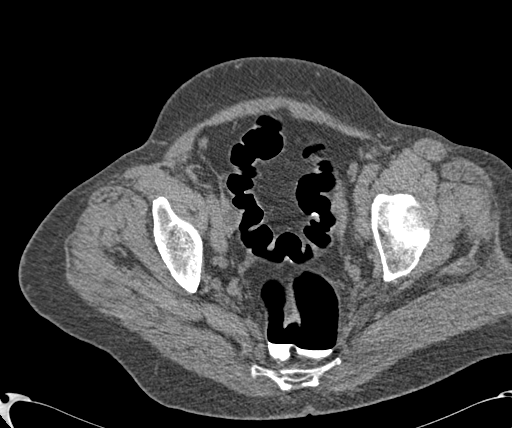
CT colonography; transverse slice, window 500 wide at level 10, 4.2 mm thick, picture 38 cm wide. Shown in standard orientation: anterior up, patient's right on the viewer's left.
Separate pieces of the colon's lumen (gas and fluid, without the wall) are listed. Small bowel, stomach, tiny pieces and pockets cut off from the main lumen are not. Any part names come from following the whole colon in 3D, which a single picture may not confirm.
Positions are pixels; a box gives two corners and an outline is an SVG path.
Patient supine (face up): fluid settles along the back wall.
Level: about 11 cm below the top of the iliac crests. The open lumen of the colon shows in 6 places.
Sigmoid colon, near the midline, at outline M232 174L246 177L250 180V186L243 189L242 193L244 195H251L255 205L262 212L261 218L257 222L249 225L243 231L240 228V225L247 208L237 206L233 202V199L237 196V194L229 187L227 183Z: 1.2 cm wide, no fluid. Sigmoid colon, near the midline, at outline M262 118L270 119L278 125L276 132L281 138V147L275 154L267 158L255 156L248 165L252 170V174L248 175L245 173L246 170L243 166L232 161L233 150L237 145L246 146L243 138L250 131L255 132L263 128L264 124L259 121Z: 2.1 cm wide, gas-filled, no fluid. Sigmoid colon, near the midline, at outline M262 226H265L270 231L271 239L264 247V253H255L253 251V248L250 245L248 246L244 242L242 236L244 233L249 234Z: 1.4 cm wide, gas-filled, no fluid. Rectum near the sigmoid colon at outline M307 275L326 283L335 298V335L331 351L314 357L301 354L291 346L285 359L274 357L269 349L268 330L273 306L264 292L270 286L278 288L280 328L285 331L290 325L301 333L303 319L296 287Z: 2.7 cm wide, about 15% fluid, contrast-tagged, about 750 HU, fluid at x1=269 y1=340 x2=331 y2=359. Sigmoid colon, on the patient's left, at x1=270 y1=234 x2=301 y2=260: 1.4 cm wide, gas only. Sigmoid colon, on the patient's left, at outline M325 173L330 174L332 182L326 190H319L317 194L328 201V213L332 218V223L323 232L328 238L327 241L320 246L306 234L305 229L312 227L311 221L320 224L321 215L316 210L304 211L300 206L297 191L303 178Z: 1.6 cm wide, gas-filled, no fluid.